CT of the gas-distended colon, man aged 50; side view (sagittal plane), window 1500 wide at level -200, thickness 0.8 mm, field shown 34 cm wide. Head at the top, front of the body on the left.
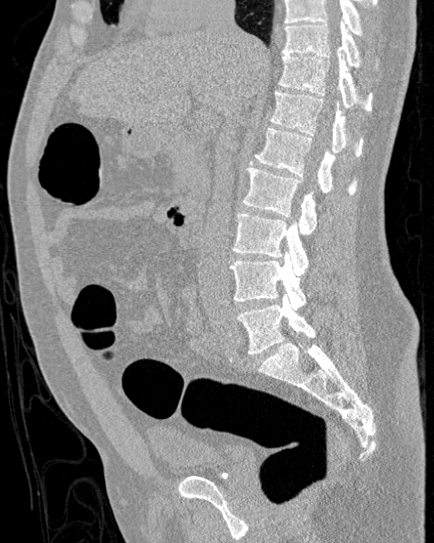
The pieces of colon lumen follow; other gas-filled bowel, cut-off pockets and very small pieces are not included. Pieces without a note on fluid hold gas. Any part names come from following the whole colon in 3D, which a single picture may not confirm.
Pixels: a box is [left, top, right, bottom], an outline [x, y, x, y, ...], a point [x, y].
Position: supine (face up), as the fluid layers on the posterior side.
The plane lies 1 cm right of the midline. 5 separate pieces of colon lumen.
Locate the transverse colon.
[39, 123, 106, 204], 4.7 cm wide, a little fluid, up to 3 mm deep, fluid at [98, 167, 101, 176].
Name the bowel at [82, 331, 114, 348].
Sigmoid colon, 1.2 cm wide.
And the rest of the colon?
Sigmoid colon, [72, 285, 115, 329], 3.1 cm wide.
Sigmoid colon, [122, 360, 182, 418], 4.0 cm wide.
Rectum near the sigmoid colon, outline [198, 379, 264, 392, 332, 423, 353, 444, 345, 449, 351, 452, 347, 457, 352, 460, 334, 474, 336, 478, 323, 476, 287, 500, 271, 500, 262, 488, 262, 464, 271, 455, 300, 444, 292, 441, 266, 447, 243, 435, 191, 423, 181, 408, 188, 385], 3.9 cm wide, 10% of it is fluid, not tagged, about 50 HU, up to 23 mm deep, fluid at [324, 422, 353, 478].